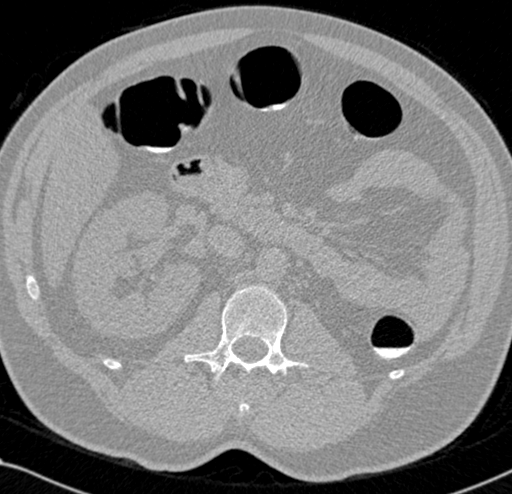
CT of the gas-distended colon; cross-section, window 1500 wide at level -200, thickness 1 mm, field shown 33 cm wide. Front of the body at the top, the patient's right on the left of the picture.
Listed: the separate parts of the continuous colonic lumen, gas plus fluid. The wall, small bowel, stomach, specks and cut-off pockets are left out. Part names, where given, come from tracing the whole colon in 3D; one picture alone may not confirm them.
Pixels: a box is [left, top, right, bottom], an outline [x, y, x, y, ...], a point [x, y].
Patient supine (lying on the back): fluid settles along the back wall.
Level: about 8 cm above the iliac crests. The open lumen of the colon shows in 5 places.
Ascending colon near the right colic (hepatic) flexure, on the patient's right, at [103, 104, 116, 131]: 0.7 cm wide, no fluid. Right colic (hepatic) flexure running into the ascending colon, on the patient's right, at [120, 77, 203, 146]: 3.8 cm wide, gas-filled; some tagged residue lies along the wall. Transverse colon, near the midline, at [239, 47, 299, 111]: 3.6 cm wide, about 5% fluid, tagged (400 HU), up to 7 mm deep, fluid at [259, 101, 286, 111]. Transverse colon, on the patient's left, at [342, 81, 401, 136]: 3.1 cm wide, gas-filled, no fluid. Descending colon, on the patient's left, at [372, 316, 412, 358]: 2.4 cm wide, about 25% fluid, tagged bright, near 620 HU, up to 10 mm deep, fluid at [374, 344, 410, 358].